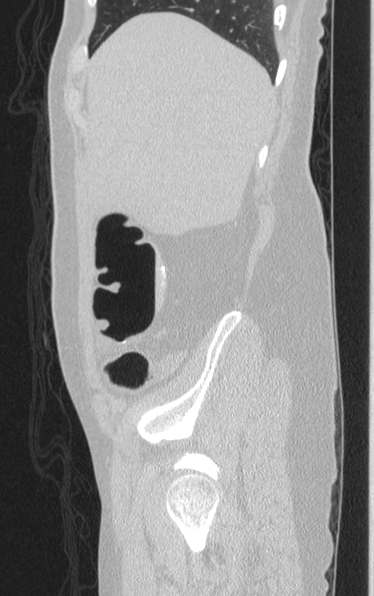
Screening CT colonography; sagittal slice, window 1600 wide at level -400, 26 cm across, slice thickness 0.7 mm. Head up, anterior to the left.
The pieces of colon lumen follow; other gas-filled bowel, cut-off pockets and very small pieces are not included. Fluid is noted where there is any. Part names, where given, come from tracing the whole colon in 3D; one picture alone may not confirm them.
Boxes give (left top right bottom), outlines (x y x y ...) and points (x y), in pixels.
The fluid lies against the posterior wall of the bowel, so the patient is supine.
The plane lies 10 cm right of the midline. Colon lumen: one piece.
1. Cecum near the ascending colon: (94 214 167 340); 3.3 cm wide; 10% of it is fluid, about 100 HU, up to 10 mm deep, fluid at (154 251 167 287) and (154 296 162 312).